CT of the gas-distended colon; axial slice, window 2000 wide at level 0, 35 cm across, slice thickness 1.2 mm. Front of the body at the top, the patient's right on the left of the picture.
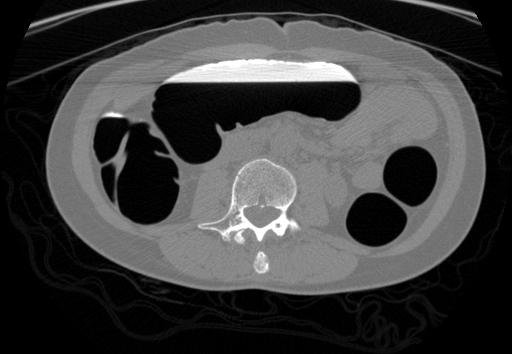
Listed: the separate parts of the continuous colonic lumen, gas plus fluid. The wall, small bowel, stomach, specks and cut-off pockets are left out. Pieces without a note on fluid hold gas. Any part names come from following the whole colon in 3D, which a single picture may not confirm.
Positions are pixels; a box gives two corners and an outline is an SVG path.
Patient prone (lying on the front): fluid settles along the anterior wall.
Height: about 5 cm above the iliac crests. Colon lumen: 5 pieces.
Ascending colon, on the patient's right, at outline M108 112L122 114L129 126L145 124L148 134L160 140L167 151L154 149L153 153L170 159L176 167L177 177L172 179L178 186L177 195L170 212L158 221L137 222L120 209L117 183L127 160L130 131L123 134L115 153L101 162L94 138L101 116Z: 3.9 cm wide, a little fluid, tagged (720 HU), up to 5 mm deep, fluid at x1=101 y1=112 x2=123 y2=119. Ascending colon, on the patient's right, at x1=102 y1=165 x2=114 y2=200: 0.8 cm wide. Transverse colon, across the midline, at outline M249 58L339 65L354 78L359 100L338 119L285 109L246 124L236 121L227 130L215 122L220 139L216 154L202 162L185 160L153 118L156 91L170 76L192 67Z: 4.4 cm wide, 30% of it is fluid, tagged (890 HU), up to 19 mm deep, fluid at x1=162 y1=58 x2=355 y2=85. Descending colon, on the patient's left, at x1=347 y1=193 x2=406 y2=245: 3.4 cm wide. Transverse colon, on the patient's left, at x1=384 y1=147 x2=436 y2=205: 3.5 cm wide.